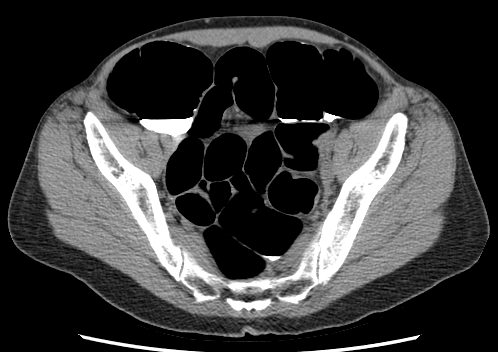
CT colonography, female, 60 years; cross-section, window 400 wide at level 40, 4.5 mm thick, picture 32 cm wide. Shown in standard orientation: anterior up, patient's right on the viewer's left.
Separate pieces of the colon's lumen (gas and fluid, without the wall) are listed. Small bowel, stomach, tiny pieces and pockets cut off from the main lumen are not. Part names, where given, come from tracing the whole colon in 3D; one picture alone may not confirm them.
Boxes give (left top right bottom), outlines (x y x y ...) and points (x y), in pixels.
The fluid lies against the posterior wall of the bowel, so the patient is supine (face up).
Height: about 8 cm below the top of the iliac crests. 6 separate pieces of colon lumen.
1. Cecum, on the patient's right: (109 42 211 134); 4.6 cm wide; 10% of it is fluid, contrast-tagged, about 1310 HU, up to 12 mm deep, fluid at (141 116 190 134).
2. Upper rectum or lowest sigmoid colon, near the midline: outline (214 228 238 246 257 257 260 262 258 269 249 275 228 274 219 262 208 239 208 232); 1.9 cm wide; no fluid.
3. Sigmoid colon, near the midline: outline (250 194 257 196 261 201 247 206 247 212 252 218 269 210 298 222 297 231 279 253 263 253 227 228 221 218 237 198); 2.6 cm wide; no fluid.
4. Transverse colon, on the patient's left: (268 43 376 121); 3.5 cm wide; a little fluid, tagged (1630 HU), up to 6 mm deep, fluid at (324 111 336 120).
5. Sigmoid colon, on the patient's left: (269 174 316 211); 2.0 cm wide; gas only.
6. Sigmoid colon, on the patient's left: outline (279 125 325 126 309 140 310 147 314 150 316 157 314 165 311 168 299 168 287 162 297 164 299 159 291 150 283 147 276 133); 1.7 cm wide; gas only.